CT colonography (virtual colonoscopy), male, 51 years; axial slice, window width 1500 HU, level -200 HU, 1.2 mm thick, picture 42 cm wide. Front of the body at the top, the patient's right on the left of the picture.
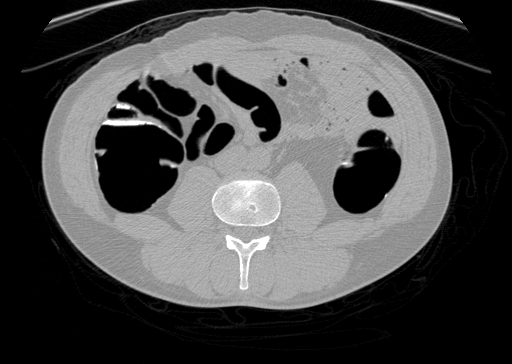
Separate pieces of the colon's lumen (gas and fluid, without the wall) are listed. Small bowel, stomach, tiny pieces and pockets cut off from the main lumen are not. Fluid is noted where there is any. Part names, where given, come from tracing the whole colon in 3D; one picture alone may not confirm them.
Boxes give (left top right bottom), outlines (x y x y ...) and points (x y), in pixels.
Position: prone (face down), as the fluid layers on the anterior side.
The slice lies about 2 cm above the top of the iliac crests. The open lumen of the colon shows in 3 places.
1. Cecum-ascending junction, on the patient's right: (96 120 183 212); 5.1 cm wide; fluid fills about 5%, tagged (750 HU), up to 6 mm deep, fluid at (104 120 149 126).
2. Cecum-ascending junction, on the patient's right: (108 105 134 117); 0.9 cm wide; about 25% fluid, tagged bright, near 610 HU, up to 4 mm deep, fluid at (117 105 127 109).
3. Descending colon, on the patient's left: outline (372 130 383 133 384 142 391 143 386 147 399 157 398 174 377 204 363 212 351 212 337 201 334 180 339 169 355 164 355 153 373 148 358 144 360 138); 3.7 cm wide.
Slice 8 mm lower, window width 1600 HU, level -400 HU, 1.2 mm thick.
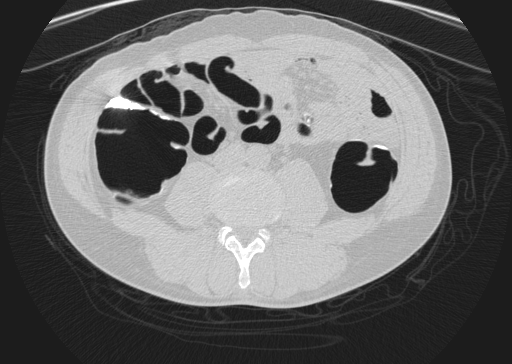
Colon lumen: 2 pieces.
1. Cecum near the ascending colon, on the patient's right: (96 99 188 196); 5.0 cm wide; 5% of it is fluid, tagged (3070 HU), up to 10 mm deep, fluid at (107 99 143 110).
2. Descending colon near the sigmoid colon, on the patient's left: (331 142 396 211); 3.7 cm wide; gas, with bright residue at its wall.
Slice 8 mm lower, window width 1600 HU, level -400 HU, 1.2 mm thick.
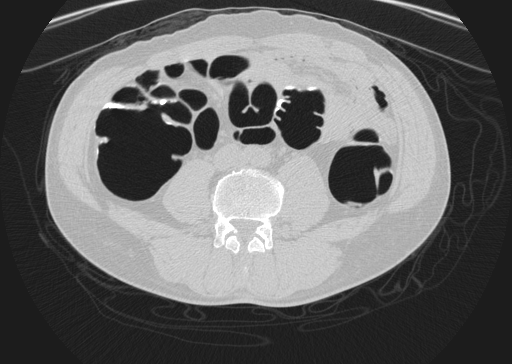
The open lumen of the colon shows in 6 places.
1. Cecum near the ascending colon, on the patient's right: (96 102 191 200); 5.6 cm wide; a little fluid, tagged (1000 HU), up to 6 mm deep, fluid at (103 103 123 109).
2. Cecum, on the patient's right: (113 88 144 102); 1.3 cm wide.
3. Sigmoid colon, on the patient's left: (274 86 323 148); 2.9 cm wide; 5% of it is fluid, near 120 HU, up to 5 mm deep, fluid at (296 86 318 91).
4. Descending colon near the sigmoid colon, on the patient's left: (329 146 389 202); 3.6 cm wide.
5. Junction of the sigmoid and descending colon, on the patient's left: (354 130 377 141); 0.9 cm wide.
6. Descending colon, on the patient's left: (378 173 391 193); 0.9 cm wide.